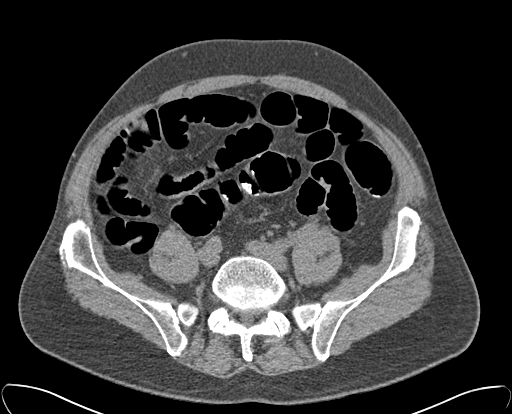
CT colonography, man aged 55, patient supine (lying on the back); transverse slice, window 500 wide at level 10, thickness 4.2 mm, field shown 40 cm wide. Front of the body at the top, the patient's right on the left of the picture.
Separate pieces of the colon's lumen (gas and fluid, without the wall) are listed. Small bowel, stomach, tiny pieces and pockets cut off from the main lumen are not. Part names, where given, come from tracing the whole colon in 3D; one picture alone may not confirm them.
Boxes give (left top right bottom), outlines (x y x y ...) and points (x y), in pixels.
The slice lies about 4 cm below the top of the iliac crests. 4 separate pieces of colon lumen.
| Part | Side | Place | Width | Content |
| --- | --- | --- | --- | --- |
| sigmoid colon | on the patient's right | outline (207 191 213 191 217 194 222 206 220 214 219 216 215 215 215 222 210 221 206 224 209 231 203 234 192 234 175 219 175 211 186 207 188 203 186 199 190 196 195 197 203 206 210 208 212 205 201 195 202 192) | 2.2 cm | no fluid |
| sigmoid colon | near the midline | (222 182 239 200) | 1.0 cm | gas-filled, no fluid |
| sigmoid colon | near the midline | (251 152 288 191) | 2.3 cm | filled with gas |
| sigmoid-descending junction | on the patient's left | (346 143 389 193) | 2.7 cm | filled with gas |
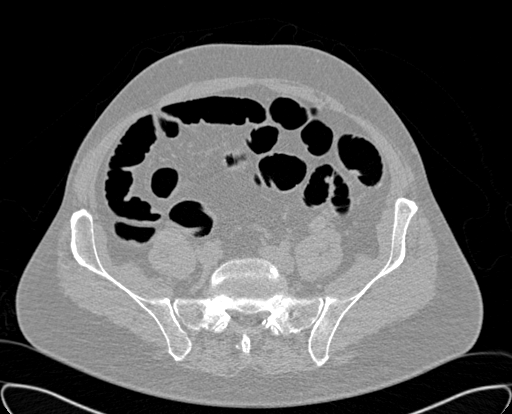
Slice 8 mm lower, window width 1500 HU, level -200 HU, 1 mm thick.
The open lumen of the colon shows in 3 places.
| Part | Side | Place | Width | Content |
| --- | --- | --- | --- | --- |
| sigmoid colon | on the patient's right | outline (185 201 198 203 200 205 199 209 211 220 211 226 206 234 201 235 198 233 203 229 203 226 185 226 170 218 169 214 171 210 179 203) | 1.9 cm | filled with gas |
| sigmoid colon | on the patient's left | (259 154 305 189) | 2.5 cm | gas only |
| sigmoid-descending junction | on the patient's left | outline (345 135 351 135 352 139 356 137 358 139 362 138 377 151 380 158 381 173 375 183 368 185 362 182 359 178 363 175 360 170 348 168 341 159 338 143 341 137) | 2.3 cm | filled with gas |
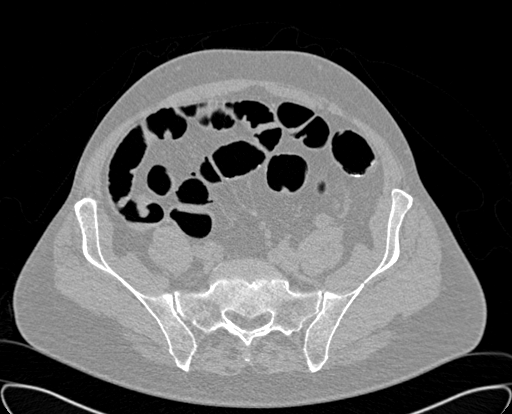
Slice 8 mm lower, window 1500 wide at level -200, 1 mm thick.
Colon lumen: 6 pieces.
| Part | Side | Place | Width | Content |
| --- | --- | --- | --- | --- |
| sigmoid colon | on the patient's right | outline (175 209 177 212 208 216 210 219 209 231 201 237 186 233 176 220 170 215 170 213) | 1.7 cm | filled with gas |
| sigmoid colon | on the patient's right | (176 179 207 203) | 1.8 cm | gas only |
| sigmoid colon | on the patient's right | outline (206 157 207 161 220 180 210 181 205 178 201 173 201 166 206 161) | 0.9 cm | gas only |
| sigmoid colon | near the midline | (213 141 264 177) | 2.5 cm | gas-filled, no fluid |
| sigmoid colon | on the patient's left | (267 155 305 190) | 2.4 cm | filled with gas |
| sigmoid-descending junction | on the patient's left | (332 131 373 173) | 2.6 cm | gas, with bright residue at its wall |